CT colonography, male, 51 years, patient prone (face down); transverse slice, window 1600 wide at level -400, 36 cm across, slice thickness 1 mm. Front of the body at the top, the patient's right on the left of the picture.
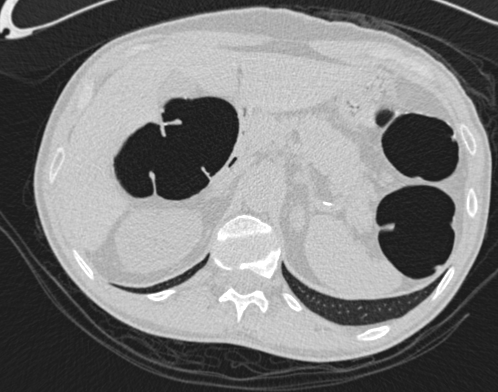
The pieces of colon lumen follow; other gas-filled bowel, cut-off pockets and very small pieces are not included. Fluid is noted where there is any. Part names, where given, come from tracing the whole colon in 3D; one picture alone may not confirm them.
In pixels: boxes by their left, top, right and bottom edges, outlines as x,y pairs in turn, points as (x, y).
The slice lies about 12 cm above the iliac crests. The open lumen of the colon shows in 4 places.
1. Transverse colon running into the right colic (hepatic) flexure, on the patient's right: (l=114, t=97, r=238, b=199); 4.1 cm wide.
2. Transverse colon, on the patient's left: (l=376, t=111, r=391, b=125); 0.8 cm wide.
3. Descending colon running into the splenic flexure, on the patient's left: (l=376, t=186, r=454, b=277); 4.3 cm wide.
4. Transverse colon near the splenic flexure, on the patient's left: (l=382, t=114, r=457, b=180); 4.4 cm wide.